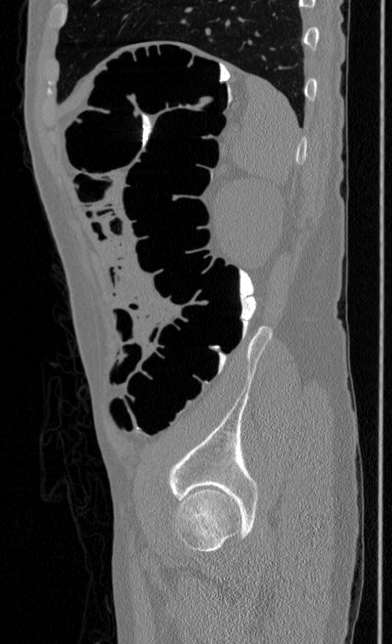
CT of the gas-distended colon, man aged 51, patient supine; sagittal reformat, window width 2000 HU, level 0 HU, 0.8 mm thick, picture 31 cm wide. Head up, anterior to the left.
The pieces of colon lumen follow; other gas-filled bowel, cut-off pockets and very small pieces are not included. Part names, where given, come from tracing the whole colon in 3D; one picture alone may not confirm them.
In pixels: boxes by their left, top, right and bottom edges, outlines as x,y pairs in turn, points as (x, y).
The plane lies 9 cm left of the midline. Colon lumen: 2 pieces.
1. Stretch from the sigmoid-descending junction to the left colic (splenic) flexure: outline (160,45,189,52,187,68,198,56,221,62,229,74,218,82,228,84,231,93,221,112,224,125,216,135,200,136,217,143,213,167,195,164,207,170,208,183,199,195,170,199,195,199,205,207,207,221,195,228,208,230,208,240,184,251,208,251,202,258,210,260,200,273,218,258,241,269,256,303,244,337,229,352,216,343,207,346,225,356,221,371,209,380,193,373,199,392,167,426,150,434,138,425,125,396,136,399,129,381,137,373,153,379,142,366,153,353,165,357,157,349,165,347,159,343,162,330,172,325,179,331,174,321,189,320,183,308,209,300,196,299,201,288,183,303,159,292,155,275,164,269,141,267,136,246,149,235,134,232,137,220,126,213,124,189,158,118,177,109,202,112,214,97,201,95,194,103,171,107,165,101,150,114,134,92,127,93,133,117,145,115,149,132,127,164,103,172,71,163,66,131,83,122,78,116,85,111,111,112,88,103,107,62,124,52,136,61,135,52,144,48,148,56,150,46,160,55); 4.4 cm wide; fluid fills about 5%, contrast-tagged, about 1050 HU, up to 16 mm deep, fluid at (l=217, t=62, r=229, b=81), (l=226, t=84, r=231, b=102), (l=140, t=115, r=150, b=143), (l=237, t=268, r=256, b=336) and (l=217, t=353, r=225, b=371).
2. Sigmoid colon near the descending colon: outline (116,398,121,399,125,406,126,412,129,416,131,423,130,430,126,429,124,426,120,427,110,411,111,403); 1.2 cm wide; gas-filled, no fluid.